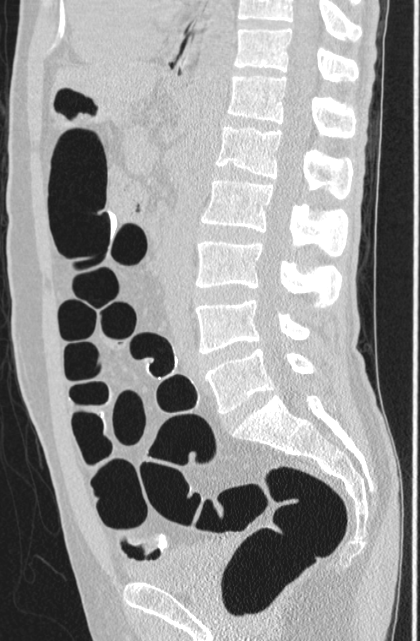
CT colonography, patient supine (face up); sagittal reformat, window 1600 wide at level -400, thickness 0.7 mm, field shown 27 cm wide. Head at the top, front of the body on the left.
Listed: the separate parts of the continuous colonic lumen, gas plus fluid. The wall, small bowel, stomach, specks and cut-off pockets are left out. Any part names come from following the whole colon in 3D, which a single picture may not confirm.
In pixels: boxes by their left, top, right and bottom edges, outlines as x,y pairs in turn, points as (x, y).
The plane lies in the midline. Colon lumen: 6 pieces.
Transverse colon at (l=48, t=129, r=116, b=269): 3.8 cm wide, under 5% fluid, tagged (1440 HU), up to 7 mm deep, fluid at (l=106, t=211, r=116, b=237). Sigmoid colon at (l=91, t=460, r=146, b=527): 3.0 cm wide, no fluid. Sigmoid colon at outline (144,462,176,469,187,484,186,498,191,498,195,493,199,495,200,499,190,524,181,524,168,519,150,502,140,470): 2.6 cm wide, no fluid. Sigmoid colon at (l=149, t=414, r=215, b=465): 2.5 cm wide, gas-filled, no fluid. Sigmoid colon at outline (249,484,257,485,266,499,266,505,261,513,249,521,245,527,235,531,225,528,221,532,196,526,206,500,210,501,212,508,222,520,224,506,218,496,225,490): 2.3 cm wide, filled with gas. Rectum near the sigmoid colon at outline (283,467,308,474,330,488,349,512,345,517,350,518,351,526,344,528,329,554,315,554,314,562,306,565,267,606,257,612,232,613,225,606,222,580,236,550,263,528,282,536,274,514,281,506,299,502,295,497,276,500,271,495,267,474): 3.9 cm wide, a trace of fluid.